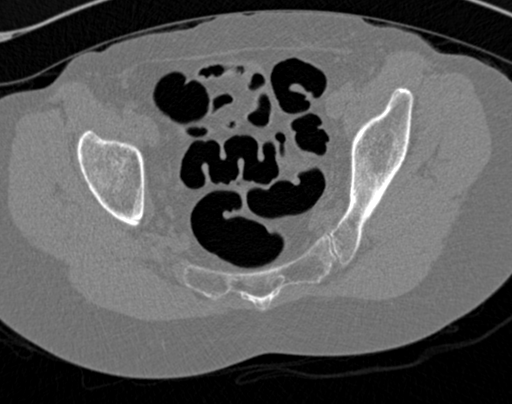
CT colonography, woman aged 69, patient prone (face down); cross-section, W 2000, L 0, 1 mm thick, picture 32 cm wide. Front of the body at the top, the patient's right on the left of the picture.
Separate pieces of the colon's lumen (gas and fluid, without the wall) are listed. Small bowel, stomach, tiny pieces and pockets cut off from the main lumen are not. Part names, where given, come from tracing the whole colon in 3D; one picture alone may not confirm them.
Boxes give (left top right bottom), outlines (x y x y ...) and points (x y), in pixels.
Height: about 9 cm below the iliac crests. Colon lumen: 6 pieces.
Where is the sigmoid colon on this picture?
Near the midline, outline (235 136 247 136 256 142 256 159 259 162 265 159 264 145 270 143 277 174 267 183 245 179 245 160 239 156 236 160 237 174 227 183 211 179 206 161 200 165 204 178 202 185 190 187 184 182 181 177 182 162 194 142 214 141 218 145 218 157 224 161 227 157 224 145), 1.4 cm wide, filled with gas; sigmoid colon near the rectum, near the midline, outline (213 192 232 192 240 199 239 207 221 212 225 220 240 217 255 222 270 235 281 239 282 246 274 258 258 265 238 265 200 243 192 228 192 212 204 197), 2.9 cm wide, gas-filled, no fluid; near the midline, outline (313 170 321 173 324 186 310 207 300 212 272 217 260 215 250 208 247 197 250 191 256 189 267 191 281 181 298 186 301 182 299 176), 2.0 cm wide, gas only; near the midline, outline (289 59 296 59 312 66 320 71 325 79 324 87 318 96 314 96 311 90 307 90 299 82 289 84 288 90 303 95 303 99 309 104 306 109 295 112 283 109 271 80 274 67), 1.5 cm wide, gas only; on the patient's left, (292 114 327 153), 1.5 cm wide, gas only.
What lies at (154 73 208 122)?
Cecum, 2.3 cm wide, no fluid.